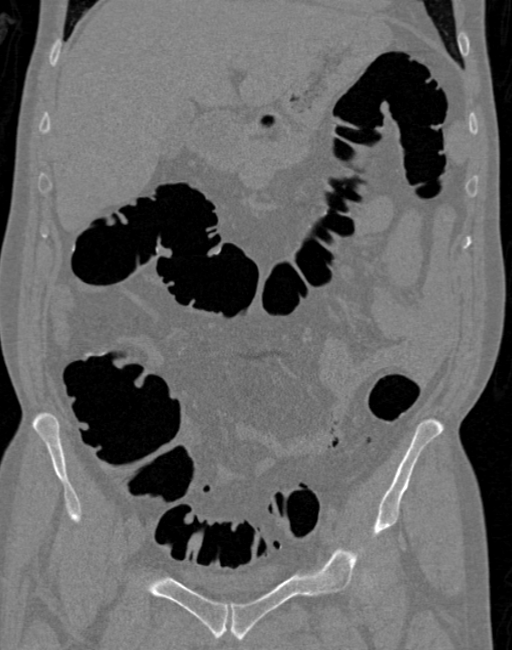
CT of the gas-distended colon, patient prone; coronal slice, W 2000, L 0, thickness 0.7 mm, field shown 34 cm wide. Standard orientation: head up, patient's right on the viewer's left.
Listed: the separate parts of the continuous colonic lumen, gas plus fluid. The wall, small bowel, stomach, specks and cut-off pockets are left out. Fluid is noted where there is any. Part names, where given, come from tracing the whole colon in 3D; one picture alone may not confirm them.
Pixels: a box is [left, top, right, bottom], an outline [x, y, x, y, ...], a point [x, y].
11 separate pieces of colon lumen.
1. Upper cecum or lowest ascending colon, on the patient's right: [64, 354, 179, 463]; 4.7 cm wide.
2. Transverse colon near the right colic (hepatic) flexure, on the patient's right: outline [177, 183, 214, 207, 216, 223, 204, 230, 215, 230, 206, 236, 218, 234, 219, 241, 207, 257, 229, 243, 256, 266, 253, 297, 234, 315, 196, 308, 194, 298, 178, 302, 168, 288, 175, 282, 164, 282, 157, 271, 158, 260, 173, 254, 159, 233, 155, 253, 143, 263, 137, 254, 133, 270, 121, 280, 90, 283, 72, 268, 77, 239, 94, 221, 113, 226, 115, 214, 127, 225, 121, 208, 135, 207, 139, 198, 154, 202, 158, 187]; 3.8 cm wide.
3. Cecum, on the patient's right: outline [179, 446, 190, 458, 192, 468, 190, 480, 183, 495, 167, 501, 160, 493, 154, 495, 151, 492, 130, 491, 129, 482, 142, 468]; 2.7 cm wide.
4. Sigmoid colon, on the patient's right: outline [179, 505, 190, 508, 182, 518, 185, 525, 192, 524, 195, 516, 200, 524, 205, 521, 208, 526, 215, 522, 219, 525, 230, 522, 229, 529, 235, 532, 246, 521, 253, 529, 250, 558, 233, 568, 232, 565, 221, 565, 218, 552, 208, 564, 198, 563, 205, 534, 202, 526, 187, 539, 184, 557, 173, 557, 173, 543, 160, 543, 155, 536, 162, 516]; 2.1 cm wide.
5. Transverse colon, near the midline: [263, 264, 306, 314]; 2.2 cm wide.
6. Sigmoid colon, near the midline: [287, 490, 318, 536]; 2.1 cm wide.
7. Transverse colon, on the patient's left: [296, 238, 331, 285]; 1.9 cm wide.
8. Transverse colon, on the patient's left: outline [347, 180, 353, 181, 352, 190, 359, 198, 351, 199, 343, 197, 342, 202, 346, 209, 336, 209, 335, 213, 348, 217, 352, 221, 353, 230, 351, 233, 342, 235, 327, 227, 326, 232, 329, 238, 326, 241, 315, 235, 314, 231, 331, 208, 329, 197, 331, 194, 336, 193, 332, 182, 343, 182]; 1.2 cm wide.
9. Descending colon running into the left colic (splenic) flexure, on the patient's left: outline [389, 52, 405, 53, 408, 61, 422, 64, 429, 73, 424, 83, 434, 80, 434, 89, 440, 89, 445, 98, 442, 122, 428, 126, 441, 130, 442, 148, 437, 153, 443, 154, 445, 160, 436, 180, 439, 189, 430, 197, 417, 193, 425, 181, 411, 184, 407, 178, 401, 131, 385, 99, 378, 107, 382, 123, 372, 129, 379, 139, 356, 142, 336, 130, 339, 126, 361, 129, 334, 114, 334, 108, 371, 64]; 3.1 cm wide.
10. Transverse colon near the left colic (splenic) flexure, on the patient's left: [335, 139, 352, 159]; 0.9 cm wide.
11. Sigmoid-descending junction, on the patient's left: [369, 375, 418, 419]; 2.5 cm wide.